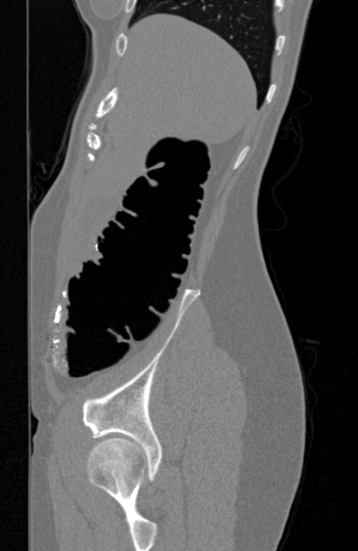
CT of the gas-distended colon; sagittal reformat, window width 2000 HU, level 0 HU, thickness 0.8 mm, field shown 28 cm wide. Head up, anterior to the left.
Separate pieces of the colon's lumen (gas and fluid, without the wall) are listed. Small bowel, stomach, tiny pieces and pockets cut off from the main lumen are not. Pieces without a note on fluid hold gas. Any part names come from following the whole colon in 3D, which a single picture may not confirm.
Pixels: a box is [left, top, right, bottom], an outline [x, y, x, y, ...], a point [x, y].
The fluid lies against the anterior wall of the bowel, so the patient is prone (face down).
The plane lies 10 cm right of the midline. The open lumen of the colon shows in one place.
1. Stretch from the ascending colon to the cecum: outline [165, 138, 202, 142, 209, 163, 198, 184, 197, 215, 187, 216, 194, 222, 186, 236, 189, 252, 180, 255, 187, 260, 185, 269, 170, 273, 179, 280, 176, 292, 164, 311, 147, 306, 159, 320, 142, 339, 126, 324, 128, 338, 106, 329, 117, 343, 128, 345, 116, 362, 79, 376, 58, 371, 50, 353, 53, 331, 76, 331, 55, 327, 54, 311, 71, 304, 69, 282, 81, 277, 83, 263, 101, 264, 98, 238, 103, 241, 109, 222, 124, 229, 118, 212, 138, 216, 123, 205, 130, 186, 141, 176, 150, 186, 159, 184, 148, 172, 166, 163, 148, 167, 146, 162]; 5.5 cm wide; about 5% fluid, near 130 HU, up to 16 mm deep, fluid at [54, 305, 68, 327] and [50, 331, 69, 373].